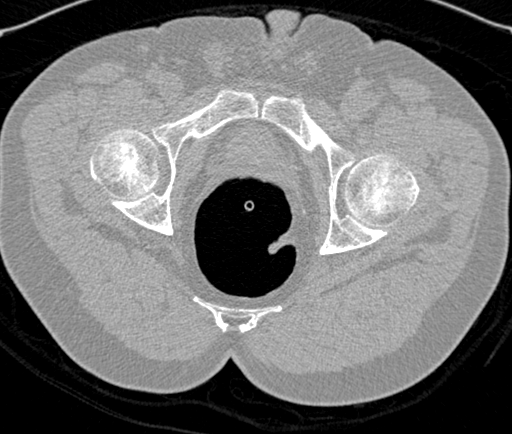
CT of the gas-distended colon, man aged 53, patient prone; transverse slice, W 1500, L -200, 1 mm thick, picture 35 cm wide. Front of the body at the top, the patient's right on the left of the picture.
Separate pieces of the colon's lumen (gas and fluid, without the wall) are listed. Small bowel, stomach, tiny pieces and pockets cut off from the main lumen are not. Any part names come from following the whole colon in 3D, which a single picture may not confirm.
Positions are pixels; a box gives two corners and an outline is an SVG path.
Level: about 14 cm below the iliac crests. Colon lumen: one piece.
Rectum, near the midline, at x1=195 y1=179 x2=295 y2=296: 5.3 cm wide, gas-filled, no fluid.